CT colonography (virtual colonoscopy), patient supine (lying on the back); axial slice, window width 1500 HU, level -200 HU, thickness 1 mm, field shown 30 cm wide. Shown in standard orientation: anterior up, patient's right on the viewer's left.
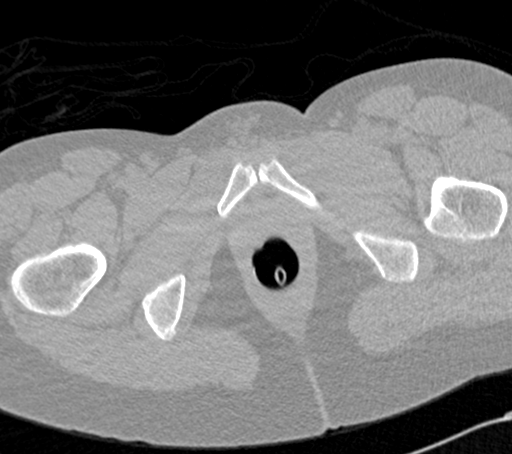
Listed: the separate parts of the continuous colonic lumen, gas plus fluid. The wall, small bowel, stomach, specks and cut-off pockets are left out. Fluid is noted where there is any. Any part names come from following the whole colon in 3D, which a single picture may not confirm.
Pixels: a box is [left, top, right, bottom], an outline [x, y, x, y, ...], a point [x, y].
The slice lies about 18 cm below the top of the iliac crests. Colon lumen: one piece.
1. Rectum, near the midline: outline [271, 241, 283, 241, 286, 243, 296, 257, 297, 271, 294, 277, 292, 277, 290, 262, 280, 257, 279, 264, 275, 266, 273, 271, 273, 279, 269, 282, 271, 286, 269, 286, 259, 279, 253, 258, 256, 253, 264, 248, 267, 242]; 1.3 cm wide.